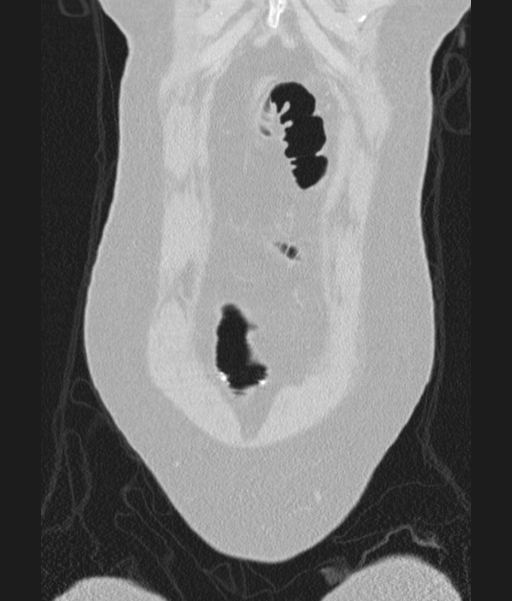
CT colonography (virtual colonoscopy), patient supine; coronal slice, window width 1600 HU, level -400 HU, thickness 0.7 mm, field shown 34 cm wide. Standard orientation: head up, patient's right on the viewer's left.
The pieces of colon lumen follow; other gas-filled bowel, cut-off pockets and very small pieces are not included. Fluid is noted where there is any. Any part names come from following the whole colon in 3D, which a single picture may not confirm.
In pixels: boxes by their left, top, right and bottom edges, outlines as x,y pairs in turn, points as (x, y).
The open lumen of the colon shows in 2 places.
1. Sigmoid colon, near the midline: outline (229,307,239,314,246,325,244,332,248,361,246,364,258,365,264,369,262,377,255,379,257,382,245,384,240,388,231,386,228,380,230,375,221,370,217,359,218,330,226,317,224,313); 2.0 cm wide.
2. Transverse colon, near the midline: outline (289,83,299,84,312,96,314,105,310,115,321,119,324,136,322,145,314,153,315,157,326,160,324,170,307,187,301,187,294,174,297,165,292,161,297,158,288,157,285,153,289,146,284,139,286,129,291,127,293,120,290,118,281,122,281,117,290,109,290,101,285,100,278,111,271,97,275,88); 2.4 cm wide.